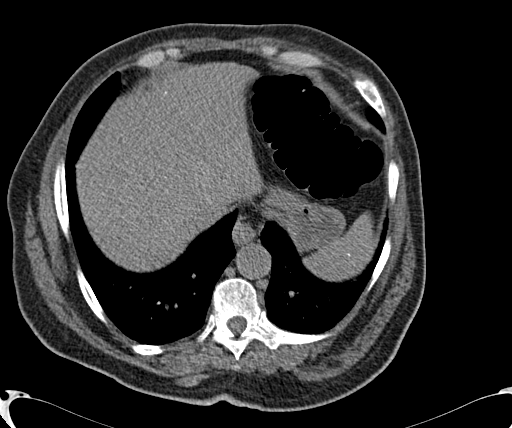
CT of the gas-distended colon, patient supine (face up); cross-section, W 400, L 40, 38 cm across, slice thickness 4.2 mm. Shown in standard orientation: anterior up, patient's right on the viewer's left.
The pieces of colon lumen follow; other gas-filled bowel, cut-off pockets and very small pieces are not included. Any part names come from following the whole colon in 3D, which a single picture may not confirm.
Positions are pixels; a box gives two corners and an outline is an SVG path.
Level: about 18 cm above the iliac crests. Colon lumen: one piece.
Splenic flexure running into the transverse colon, on the patient's left, at outline M288 76L309 81L300 89L301 94L313 88L323 95L328 110L316 116H324L323 122L335 115L338 122L332 130L339 126L348 128L351 135L347 140H359L356 152L364 142L376 147L381 161L372 178L358 183L349 193L344 187L336 197H316L310 191V182L301 187L288 176V167H281L274 157L280 147H273L274 139L265 138L269 127L261 130L256 125L253 103L260 93L255 87L259 81Z: 4.4 cm wide, no fluid.